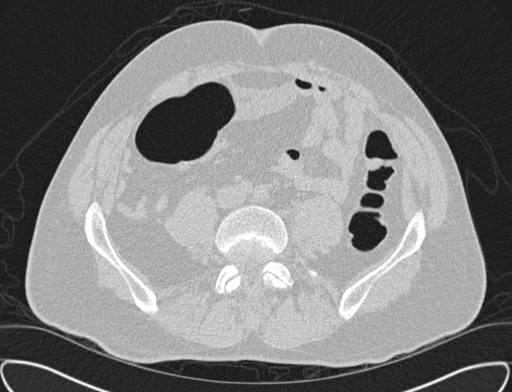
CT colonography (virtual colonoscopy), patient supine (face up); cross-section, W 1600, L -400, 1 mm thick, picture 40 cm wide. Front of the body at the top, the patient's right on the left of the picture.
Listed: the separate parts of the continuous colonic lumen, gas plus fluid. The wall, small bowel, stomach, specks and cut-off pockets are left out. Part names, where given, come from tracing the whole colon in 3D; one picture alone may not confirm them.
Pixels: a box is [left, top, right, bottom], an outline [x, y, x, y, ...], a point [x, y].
Level: about 2 cm below the top of the iliac crests. The open lumen of the colon shows in 5 places.
Cecum, on the patient's right, at [136, 83, 234, 163]: 4.8 cm wide, no fluid. Junction of the sigmoid and descending colon, on the patient's left, at [349, 212, 385, 250]: 2.2 cm wide, gas-filled, no fluid. Junction of the sigmoid and descending colon, on the patient's left, at [361, 194, 382, 207]: 1.1 cm wide, gas only. Sigmoid colon near the descending colon, on the patient's left, at [366, 131, 396, 158]: 1.8 cm wide, gas only. Junction of the sigmoid and descending colon, on the patient's left, at outline [383, 166, 385, 168, 390, 167, 393, 170, 388, 177, 383, 180, 383, 183, 385, 185, 384, 187, 382, 189, 375, 189, 369, 187, 367, 184, 369, 178, 369, 171, 371, 172, 378, 170]: 1.2 cm wide, gas only.
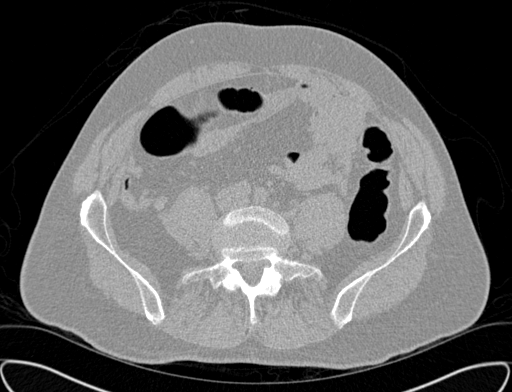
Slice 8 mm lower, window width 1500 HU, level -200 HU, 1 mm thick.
4 separate pieces of colon lumen.
Cecum, on the patient's right, at [141, 107, 194, 155]: 3.4 cm wide, filled with gas. Sigmoid colon, near the midline, at [219, 89, 261, 111]: 1.7 cm wide, filled with gas. Junction of the sigmoid and descending colon, on the patient's left, at [348, 169, 388, 241]: 2.7 cm wide, gas-filled, no fluid. Sigmoid colon, on the patient's left, at [363, 127, 391, 161]: 1.6 cm wide, filled with gas.
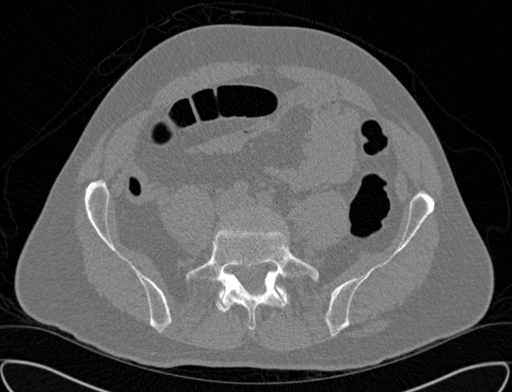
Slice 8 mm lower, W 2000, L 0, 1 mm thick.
Colon lumen: 5 pieces.
Cecum, on the patient's right, at [154, 124, 169, 142]: 1.1 cm wide, gas only. Sigmoid colon, on the patient's right, at [170, 99, 195, 126]: 1.6 cm wide, gas only. Sigmoid colon, near the midline, at [192, 86, 276, 120]: 2.3 cm wide, gas only. Junction of the sigmoid and descending colon, on the patient's left, at [349, 175, 389, 236]: 2.7 cm wide, no fluid. Sigmoid colon, on the patient's left, at [362, 121, 386, 154]: 1.3 cm wide, gas only.